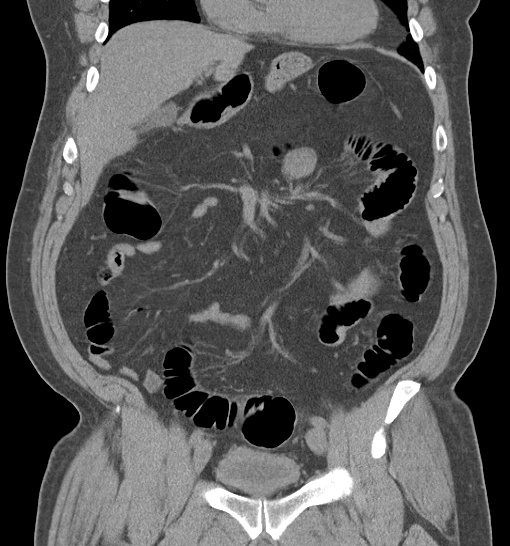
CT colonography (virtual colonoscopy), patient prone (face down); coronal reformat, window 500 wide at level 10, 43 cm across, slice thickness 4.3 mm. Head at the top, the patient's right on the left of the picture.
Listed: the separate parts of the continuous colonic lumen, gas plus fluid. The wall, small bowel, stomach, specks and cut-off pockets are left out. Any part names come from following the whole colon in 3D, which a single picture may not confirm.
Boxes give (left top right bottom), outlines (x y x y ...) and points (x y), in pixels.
The open lumen of the colon shows in 11 places.
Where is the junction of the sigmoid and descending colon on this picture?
On the patient's left, outline (375 348 382 351 390 359 391 362 386 362 385 366 376 368 374 372 369 375 364 373 360 366 361 364 366 365 368 363 365 355 369 351 372 351 378 357 381 356 380 352), 1.1 cm wide, no fluid; on the patient's left, (378 320 411 355), 2.0 cm wide, gas-filled, no fluid.
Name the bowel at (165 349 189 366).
Sigmoid colon, 1.5 cm wide, gas only.
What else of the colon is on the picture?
Right colic (hepatic) flexure, on the patient's right, (105 201 160 238), 2.7 cm wide, gas-filled, no fluid.
Sigmoid colon, on the patient's right, (166 378 192 397), 1.3 cm wide, gas-filled, no fluid.
Sigmoid colon, on the patient's right, (167 370 186 374), 0.3 cm wide, gas only.
Sigmoid colon, on the patient's right, outline (192 393 202 394 205 395 205 397 193 412 188 413 189 408 181 408 178 406 178 401 179 398 182 398), 1.2 cm wide, filled with gas.
Sigmoid colon, on the patient's right, (195 398 227 427), 1.7 cm wide, gas-filled, no fluid.
Upper rectum or lowest sigmoid colon, near the midline, (243 398 293 446), 3.0 cm wide, filled with gas.
Splenic flexure, on the patient's left, (319 61 363 100), 2.9 cm wide, filled with gas.
Descending colon, on the patient's left, (401 257 427 292), 2.1 cm wide, no fluid.